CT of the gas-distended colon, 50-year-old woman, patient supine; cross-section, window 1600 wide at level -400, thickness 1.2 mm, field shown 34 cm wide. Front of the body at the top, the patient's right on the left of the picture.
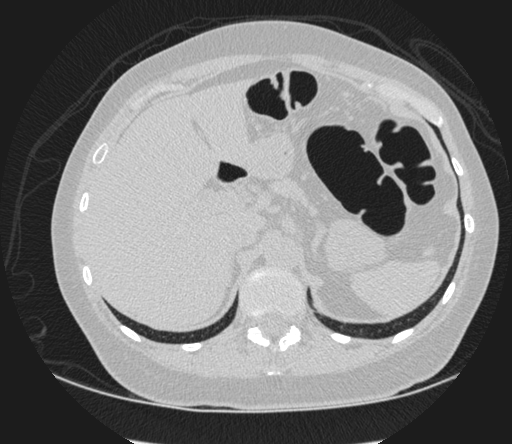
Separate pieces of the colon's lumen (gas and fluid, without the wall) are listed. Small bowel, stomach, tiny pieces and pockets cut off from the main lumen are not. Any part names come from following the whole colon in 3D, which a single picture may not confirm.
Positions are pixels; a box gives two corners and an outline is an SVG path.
Level: about 14 cm above the top of the iliac crests. 4 separate pieces of colon lumen.
1. Transverse colon, near the midline: outline M279 73L282 81L278 96L283 101L286 111L285 116L280 119L253 110L247 97L249 89L265 79H268L272 88L277 90L279 88V81L277 78Z; 1.9 cm wide; no fluid.
2. Transverse colon, near the midline: x1=290 y1=72 x2=316 y2=108; 1.8 cm wide; gas only.
3. Descending colon running into the left colic (splenic) flexure, on the patient's left: outline M332 126L354 131L361 137L362 151L371 153L382 169L375 181L378 186L387 176L400 190L405 210L399 230L390 234L377 232L364 222L365 208L356 213L349 211L316 172L308 156V140L316 130Z; 3.4 cm wide; no fluid.
4. Left colic (splenic) flexure running into the transverse colon, on the patient's left: outline M384 121L394 123L392 133H397L404 127L414 129L428 151L429 157L416 165L418 168L431 167L434 171L433 178L420 183L423 186L431 185L433 189L432 196L424 203H417L410 197L407 185L395 172L396 169L404 168L403 163L397 160L390 164L380 156L383 143L376 137Z; 2.2 cm wide; gas only.